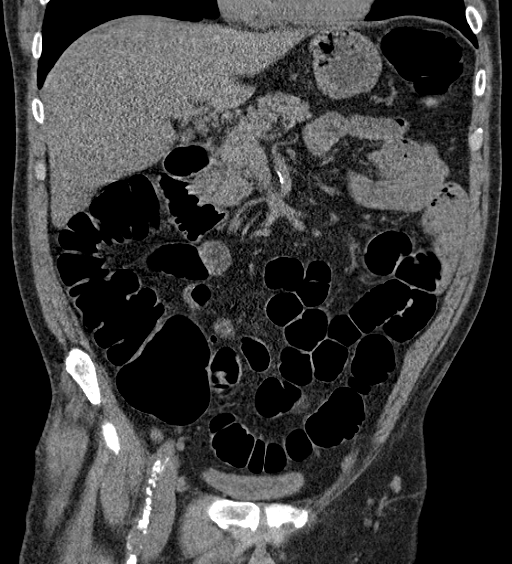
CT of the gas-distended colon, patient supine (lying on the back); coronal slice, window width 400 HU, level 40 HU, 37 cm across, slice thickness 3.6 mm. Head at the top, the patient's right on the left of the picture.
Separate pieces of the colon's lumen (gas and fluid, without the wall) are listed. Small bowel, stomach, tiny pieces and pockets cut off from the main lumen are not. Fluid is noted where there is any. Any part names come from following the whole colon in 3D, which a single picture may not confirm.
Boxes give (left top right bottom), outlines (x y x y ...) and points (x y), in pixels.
Colon lumen: 14 pieces.
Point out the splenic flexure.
On the patient's left, (383 29 459 93), 2.8 cm wide.
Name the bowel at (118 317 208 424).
Cecum, 5.2 cm wide.
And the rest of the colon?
Ascending colon near the cecum, on the patient's right, outline (63 255 98 259 99 268 104 270 99 279 105 283 125 270 133 274 137 285 124 292 126 302 143 290 153 292 150 307 160 306 162 310 126 360 115 363 108 353 123 344 125 337 102 346 96 334 107 321 100 319 93 326 85 321 85 311 78 300 86 289 71 293 97 275 87 274 67 284 58 263), 2.8 cm wide.
Hepatic flexure, on the patient's right, outline (79 214 84 214 94 230 102 236 98 241 93 243 94 250 92 251 84 250 83 248 63 246 60 241 60 236 65 231 77 236 81 235 74 227 69 225 74 217), 1.2 cm wide.
Hepatic flexure, on the patient's right, outline (140 177 147 180 154 194 155 218 145 221 146 232 142 237 135 236 135 227 129 223 126 227 128 236 119 232 118 240 113 235 106 234 101 217 91 209 92 203 107 193 116 182 125 184 127 192 134 196 131 182), 2.7 cm wide.
Sigmoid colon, on the patient's right, (211 414 232 429), 0.7 cm wide.
Sigmoid colon, near the midline, outline (223 349 228 350 228 356 235 363 235 373 233 371 226 369 212 368 218 353 220 350), 1.1 cm wide.
Sigmoid colon, on the patient's right, (214 425 252 466), 2.2 cm wide.
Sigmoid colon, near the midline, (250 441 263 471), 0.8 cm wide.
Sigmoid colon, near the midline, (266 446 284 470), 1.3 cm wide.
Sigmoid colon, near the midline, (287 432 310 459), 1.6 cm wide.
Sigmoid colon, on the patient's left, outline (339 389 350 390 359 397 362 417 360 422 355 424 356 429 350 437 342 436 335 444 322 445 308 432 306 425 309 419 317 414), 2.7 cm wide.
Sigmoid colon, on the patient's left, (351 381 366 391), 0.6 cm wide.
Sigmoid colon near the descending colon, on the patient's left, (352 336 393 382), 2.6 cm wide.